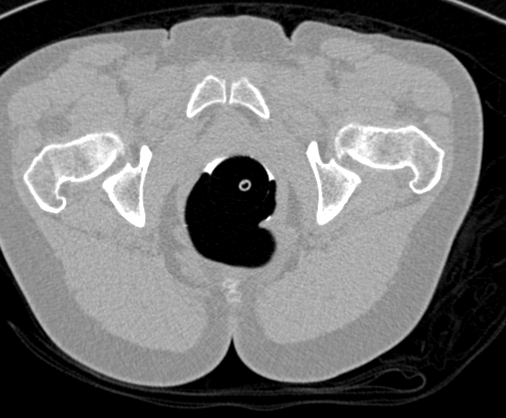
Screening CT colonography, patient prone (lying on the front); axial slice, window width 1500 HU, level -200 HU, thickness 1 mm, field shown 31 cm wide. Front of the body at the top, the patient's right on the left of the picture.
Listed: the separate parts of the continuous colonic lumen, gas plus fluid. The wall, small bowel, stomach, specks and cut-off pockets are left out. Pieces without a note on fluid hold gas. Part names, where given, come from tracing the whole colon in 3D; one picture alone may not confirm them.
In pixels: boxes by their left, top, right and bottom edges, outlines as x,y pairs in turn, points as (x, y).
The slice lies about 14 cm below the iliac crests. Colon lumen: one piece.
1. Rectum, near the midline: (l=186, t=157, r=275, b=266); 4.5 cm wide; under 5% fluid, tagged bright, near 940 HU, fluid at (l=203, t=159, r=223, b=175).
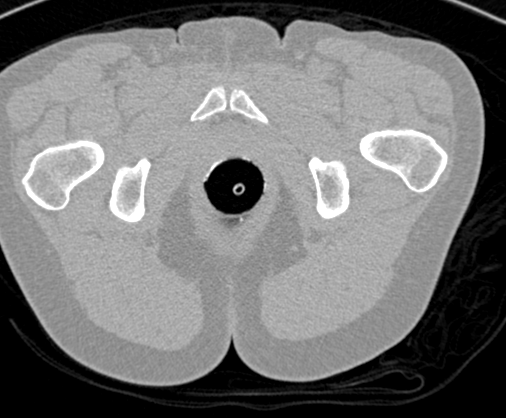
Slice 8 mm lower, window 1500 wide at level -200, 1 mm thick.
Colon lumen: one piece.
1. Rectum, near the midline: (l=205, t=160, r=262, b=213); 3.2 cm wide; gas, with bright residue at its wall.
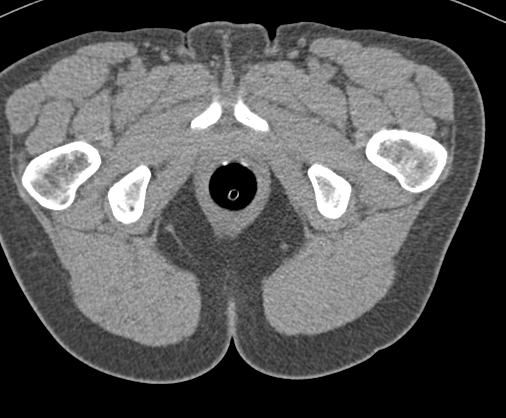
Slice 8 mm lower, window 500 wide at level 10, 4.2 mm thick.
One piece of colon lumen.
1. Rectum, near the midline: (l=211, t=165, r=254, b=206); 1.3 cm wide.